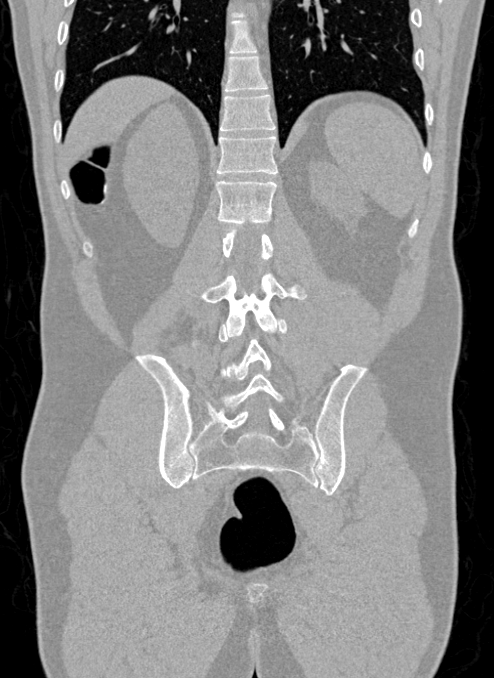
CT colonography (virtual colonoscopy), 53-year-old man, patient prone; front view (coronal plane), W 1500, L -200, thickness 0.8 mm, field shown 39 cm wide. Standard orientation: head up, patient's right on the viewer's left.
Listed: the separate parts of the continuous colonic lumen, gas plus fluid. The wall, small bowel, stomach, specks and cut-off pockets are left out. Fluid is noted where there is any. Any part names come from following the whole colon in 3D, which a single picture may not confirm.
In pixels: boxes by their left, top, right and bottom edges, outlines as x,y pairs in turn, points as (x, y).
The open lumen of the colon shows in 3 places.
Right colic (hepatic) flexure running into the ascending colon, on the patient's right, at (l=70, t=161, r=103, b=203): 2.3 cm wide. Right colic (hepatic) flexure, on the patient's right, at (l=89, t=146, r=108, b=167): 1.2 cm wide. Rectum, near the midline, at (l=221, t=477, r=295, b=569): 4.4 cm wide.